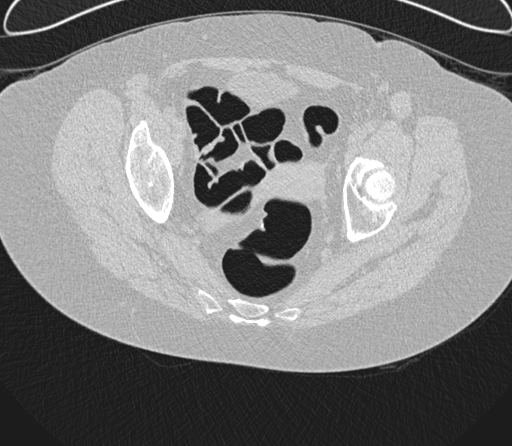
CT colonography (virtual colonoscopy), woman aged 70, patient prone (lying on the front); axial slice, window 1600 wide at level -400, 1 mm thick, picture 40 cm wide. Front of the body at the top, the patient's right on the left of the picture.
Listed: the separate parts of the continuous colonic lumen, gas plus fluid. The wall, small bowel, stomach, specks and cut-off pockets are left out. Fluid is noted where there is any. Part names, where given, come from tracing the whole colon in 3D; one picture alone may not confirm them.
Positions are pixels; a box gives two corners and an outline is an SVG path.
The slice lies about 12 cm below the iliac crests. Colon lumen: 3 pieces.
1. Colonic loop, near the midline: outline M271 200L304 206L309 212L310 229L302 246L287 258L253 253L264 266L282 265L294 271L290 281L276 291L249 295L228 280L223 258L228 250H241L240 243L254 231L266 230L264 218L268 213L264 208Z; 3.5 cm wide.
2. Colonic loop, on the patient's left: x1=275 y1=141 x2=301 y2=161; 1.5 cm wide.
3. Colonic loop, on the patient's left: outline M313 106L326 107L330 109L337 118L335 129L328 133L324 131L320 124L314 125V130L320 136V142L317 145H314L310 141V135L304 122L305 111L307 108Z; 1.4 cm wide.